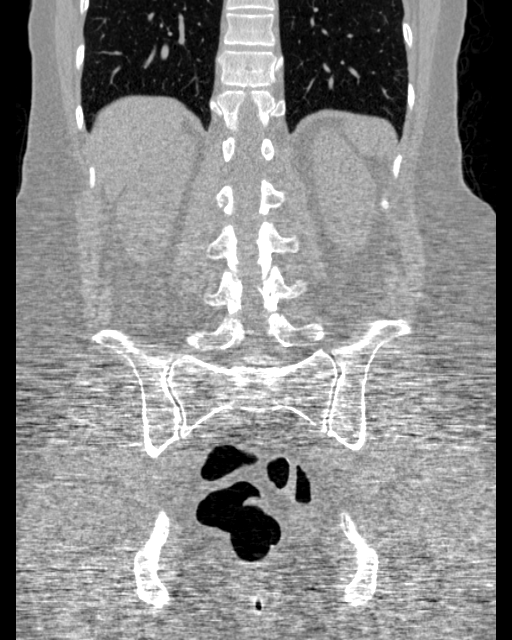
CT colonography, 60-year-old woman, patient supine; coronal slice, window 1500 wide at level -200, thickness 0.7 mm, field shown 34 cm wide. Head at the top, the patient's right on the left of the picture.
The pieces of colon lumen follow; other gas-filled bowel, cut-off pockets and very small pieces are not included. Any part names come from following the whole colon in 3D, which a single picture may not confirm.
Pixels: a box is [left, top, right, bottom], an outline [x, y, x, y, ...], a point [x, y].
4 separate pieces of colon lumen.
| Part | Side | Place | Width | Content |
| --- | --- | --- | --- | --- |
| rectum | near the midline | outline [238, 482, 247, 482, 258, 492, 258, 495, 249, 495, 241, 505, 258, 509, 279, 527, 276, 542, 270, 543, 265, 554, 252, 561, 237, 554, 229, 531, 203, 524, 197, 518, 201, 501, 209, 494] | 2.9 cm | gas-filled; some tagged residue lies along the wall |
| upper rectum or lowest sigmoid colon | near the midline | outline [224, 445, 233, 446, 242, 454, 255, 459, 249, 463, 242, 462, 240, 466, 234, 468, 230, 472, 222, 474, 218, 478, 212, 480, 203, 478, 202, 468, 210, 457, 209, 455, 213, 453, 215, 448] | 1.8 cm | no fluid |
| sigmoid colon | near the midline | [268, 458, 288, 487] | 1.3 cm | gas only |
| sigmoid colon | on the patient's left | [296, 467, 309, 501] | 0.9 cm | gas only |